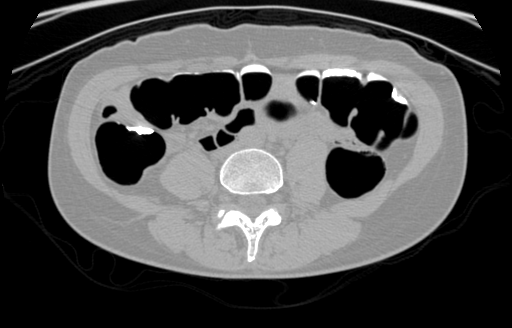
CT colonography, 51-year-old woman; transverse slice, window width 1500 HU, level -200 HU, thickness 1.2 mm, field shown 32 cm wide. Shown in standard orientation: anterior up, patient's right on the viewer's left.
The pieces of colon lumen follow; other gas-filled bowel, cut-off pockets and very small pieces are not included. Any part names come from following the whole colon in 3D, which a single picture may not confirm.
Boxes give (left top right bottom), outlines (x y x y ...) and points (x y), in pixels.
Patient prone (face down): fluid settles along the anterior wall.
The slice lies about 2 cm above the top of the iliac crests. Colon lumen: 5 pieces.
1. Ascending colon, on the patient's right: (96 122 164 184); 3.2 cm wide; fluid fills about 5%, tagged bright, near 2380 HU, up to 7 mm deep, fluid at (127 126 153 136).
2. Transverse colon, on the patient's right: outline (249 65 261 65 269 71 268 90 259 98 246 99 242 76 235 75 239 100 225 115 205 106 205 114 188 123 181 123 180 117 171 113 170 126 161 128 136 109 131 100 132 89 149 79 169 83 177 75 199 76 213 70 239 72); 2.7 cm wide; fluid fills about 5%, tagged bright, near 760 HU, fluid at (228 65 269 77).
3. Sigmoid colon, near the midline: (269 103 289 118); 0.9 cm wide; gas-filled, no fluid.
4. Transverse colon, on the patient's left: outline (334 68 387 78 406 100 401 128 414 115 413 132 402 136 401 131 380 148 385 136 380 128 374 140 367 144 351 126 358 114 355 106 346 117 346 125 333 120 321 102 322 79 317 82 315 100 307 99 298 89 297 75 301 72 320 73); 2.7 cm wide; about 15% fluid, contrast-tagged, about 780 HU, fluid at (297 68 388 83) and (391 86 406 105).
5. Descending colon, on the patient's left: (326 148 384 197); 2.8 cm wide; filled with gas.